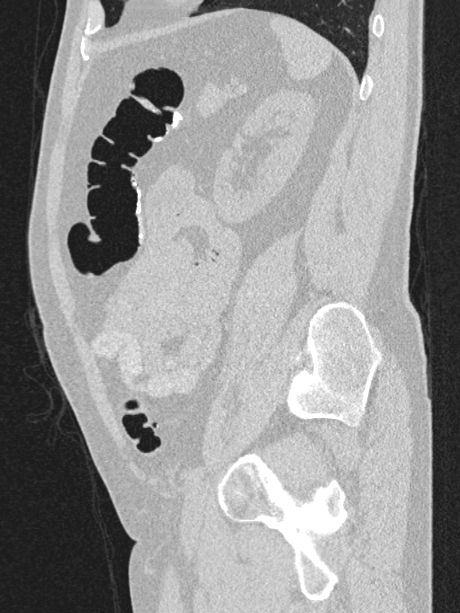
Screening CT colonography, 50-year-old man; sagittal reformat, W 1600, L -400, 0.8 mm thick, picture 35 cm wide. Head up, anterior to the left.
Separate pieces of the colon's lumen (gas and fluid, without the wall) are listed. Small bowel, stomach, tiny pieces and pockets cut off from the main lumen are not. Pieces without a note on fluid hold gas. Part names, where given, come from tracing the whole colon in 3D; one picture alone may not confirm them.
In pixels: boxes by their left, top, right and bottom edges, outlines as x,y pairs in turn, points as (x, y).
Position: supine (lying on the back), as the fluid layers on the posterior side.
The plane lies 7 cm left of the midline. Colon lumen: 2 pieces.
1. Transverse colon near the splenic flexure: outline (160,68,181,81,179,103,161,108,180,118,162,136,148,133,151,145,142,155,128,151,136,160,131,166,120,164,140,192,141,243,128,259,98,275,81,272,68,244,71,228,82,223,88,242,102,241,88,208,90,190,101,187,88,187,89,164,107,163,92,157,95,140,115,143,103,130,130,97,162,115,147,97,131,92,137,75); 3.4 cm wide; a little fluid, tagged bright, near 280 HU, up to 7 mm deep, fluid at (l=165, t=112, r=180, b=129) and (l=135, t=201, r=143, b=243).
2. Sigmoid colon: outline (140,413,143,413,146,419,141,426,143,428,150,428,153,432,153,435,159,438,159,444,148,452,141,451,137,447,137,445,140,443,140,437,132,437,126,430,126,427,123,423,123,417,125,415,133,416,139,415); 1.3 cm wide.